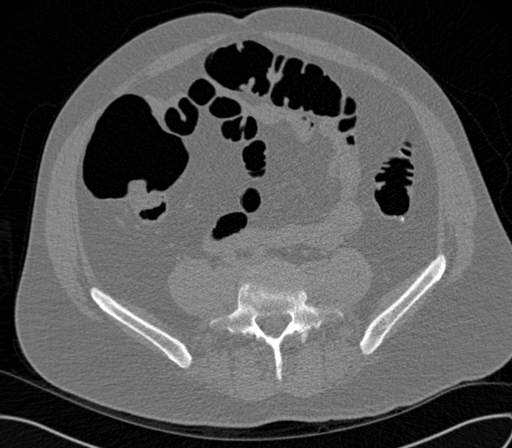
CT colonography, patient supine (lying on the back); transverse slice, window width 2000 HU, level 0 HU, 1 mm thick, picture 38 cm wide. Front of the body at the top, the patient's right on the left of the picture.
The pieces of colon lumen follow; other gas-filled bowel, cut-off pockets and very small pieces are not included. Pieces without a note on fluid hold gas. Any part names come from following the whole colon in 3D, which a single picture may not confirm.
Positions are pixels; a box gives two corners and an outline is an SVG path.
The slice lies about 1 cm below the iliac crests. The open lumen of the colon shows in 5 places.
1. Cecum, on the patient's right: x1=83 y1=95 x2=187 y2=197; 5.4 cm wide.
2. Transverse colon, near the midline: outline M246 41L257 43L272 54L265 73L268 88L260 95L258 91L252 90L256 82L254 76H250L247 82L239 84L237 89H232L213 78L205 67L208 57L210 55L211 59L218 49L234 44L241 52L244 48L243 42Z; 2.8 cm wide.
3. Transverse colon, on the patient's left: outline M292 58L302 62L299 71L301 74L305 73L307 65L312 64L338 87L340 97L336 115L317 114L311 108L304 109L302 105L292 108L289 106L290 99L285 95L281 105L273 102V88L282 79L284 67Z; 2.8 cm wide.
4. Transverse colon, on the patient's left: x1=345 y1=98 x2=354 y2=113; 0.7 cm wide.
5. Junction of the sigmoid and descending colon, on the patient's left: outline M395 158L405 159L412 166V168H404L406 172L412 175L404 176L411 183L403 186L408 197V206L400 214L401 219L385 213L375 196L376 190L379 191L386 184L385 180L378 181L375 177L384 173L386 171L382 168L390 167L391 165L388 162Z; 2.2 cm wide.